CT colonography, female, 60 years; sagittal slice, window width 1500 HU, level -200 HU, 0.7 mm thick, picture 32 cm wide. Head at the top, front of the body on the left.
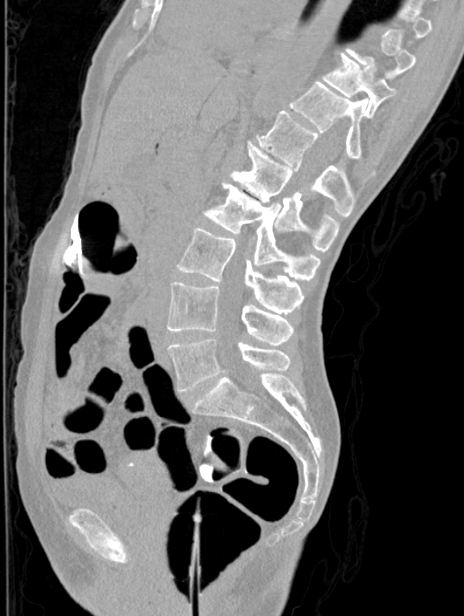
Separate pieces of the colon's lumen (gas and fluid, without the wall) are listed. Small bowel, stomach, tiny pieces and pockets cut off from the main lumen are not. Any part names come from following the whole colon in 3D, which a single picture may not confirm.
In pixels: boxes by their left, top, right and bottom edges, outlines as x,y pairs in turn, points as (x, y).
The fluid lies against the front wall of the bowel, so the patient is prone (lying on the front).
The plane lies in the midline. 4 separate pieces of colon lumen.
1. Transverse colon: outline (94,201,111,206,117,214,118,231,114,235,112,255,132,246,136,255,128,270,120,273,96,270,87,256,82,254,79,273,73,270,73,266,69,267,64,259,65,252,73,245,70,231,76,214); 3.0 cm wide; 20% of it is fluid, contrast-tagged, about 1560 HU, up to 14 mm deep, fluid at (l=64, t=219, r=84, b=273).
2. Rectum: outline (198,491,219,494,257,523,259,535,201,588,203,516,198,496,191,515,192,541,185,579,188,596,175,581,168,542,180,507); 3.4 cm wide; gas, with bright residue at its wall.
3. Sigmoid colon: outline (217,429,226,429,222,430,220,433,223,436,229,436,236,440,238,445,238,459,236,465,231,467,214,452,211,461,212,469,218,473,222,473,222,476,218,479,207,481,201,476,199,466,204,463,206,457,204,452,206,450,207,440,209,437,214,438,211,432); 1.6 cm wide; fluid fills about 35%, tagged (890 HU), up to 11 mm deep, fluid at (l=199, t=437, r=214, b=481).
4. Upper rectum or lowest sigmoid colon: outline (256,437,267,438,282,447,296,468,297,485,292,503,280,518,274,520,262,518,223,490,223,486,241,478,257,485,269,484,267,477,247,470,248,449); 2.4 cm wide; filled with gas.